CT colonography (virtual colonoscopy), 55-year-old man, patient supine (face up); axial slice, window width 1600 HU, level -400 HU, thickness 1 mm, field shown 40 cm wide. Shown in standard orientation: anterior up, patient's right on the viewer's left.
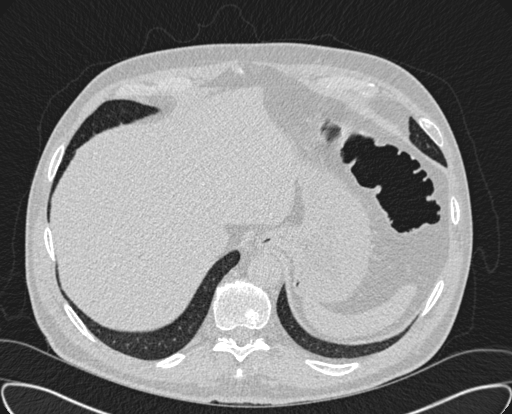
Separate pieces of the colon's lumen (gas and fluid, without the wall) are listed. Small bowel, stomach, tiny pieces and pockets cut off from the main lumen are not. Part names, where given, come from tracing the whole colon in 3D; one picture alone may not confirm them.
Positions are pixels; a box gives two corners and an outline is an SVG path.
The slice lies about 20 cm above the iliac crests. One piece of colon lumen.
1. Left colic (splenic) flexure running into the transverse colon, on the patient's left: outline M357 135L371 139L376 147L392 146L397 149V155L404 152L419 164L412 173L422 170L425 175L421 180H430L432 191L424 197L439 207L435 213L439 216L437 221H425L407 231H398L392 226L394 220L377 197L382 186L359 183L351 170L356 156L344 161L342 149L348 139Z; 3.4 cm wide; filled with gas.